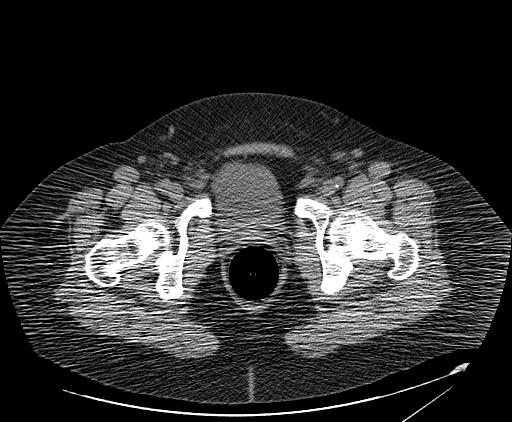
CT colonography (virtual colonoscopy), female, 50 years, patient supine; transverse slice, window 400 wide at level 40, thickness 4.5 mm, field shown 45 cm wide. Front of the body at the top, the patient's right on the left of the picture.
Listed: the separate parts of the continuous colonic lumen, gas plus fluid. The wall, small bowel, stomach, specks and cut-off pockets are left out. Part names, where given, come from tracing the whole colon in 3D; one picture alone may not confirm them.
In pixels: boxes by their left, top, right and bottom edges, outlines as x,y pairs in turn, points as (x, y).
Level: about 16 cm below the top of the iliac crests. One piece of colon lumen.
Rectum, near the midline, at (l=230, t=248, r=277, b=297): 2.9 cm wide, gas, with bright residue at its wall.